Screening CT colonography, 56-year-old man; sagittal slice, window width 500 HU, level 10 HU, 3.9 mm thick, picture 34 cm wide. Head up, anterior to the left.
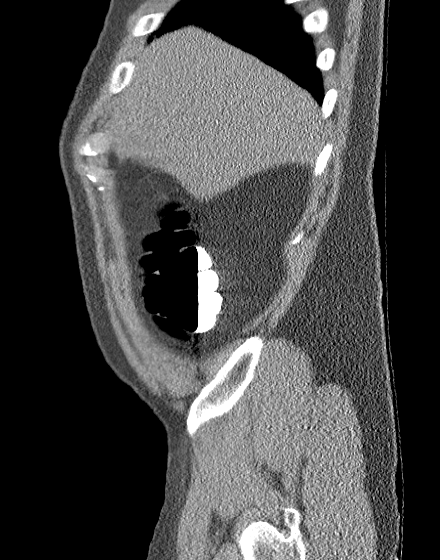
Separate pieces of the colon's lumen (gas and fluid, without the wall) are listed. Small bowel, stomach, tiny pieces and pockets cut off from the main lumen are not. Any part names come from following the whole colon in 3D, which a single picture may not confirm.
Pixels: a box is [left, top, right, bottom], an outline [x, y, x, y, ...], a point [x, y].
Patient supine: fluid settles along the back wall.
The plane lies 12 cm right of the midline. 2 separate pieces of colon lumen.
Ascending colon at [144, 231, 221, 331]: 4.3 cm wide, about 25% fluid, tagged (1500 HU), up to 22 mm deep, fluid at [194, 247, 221, 331]. Ascending colon at [166, 214, 183, 227]: 0.8 cm wide, filled with gas.